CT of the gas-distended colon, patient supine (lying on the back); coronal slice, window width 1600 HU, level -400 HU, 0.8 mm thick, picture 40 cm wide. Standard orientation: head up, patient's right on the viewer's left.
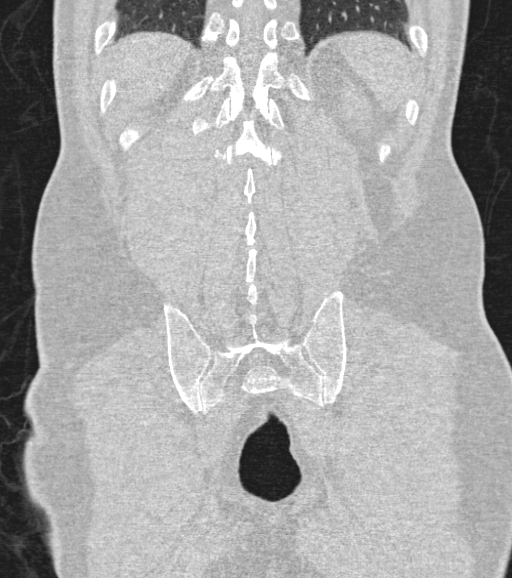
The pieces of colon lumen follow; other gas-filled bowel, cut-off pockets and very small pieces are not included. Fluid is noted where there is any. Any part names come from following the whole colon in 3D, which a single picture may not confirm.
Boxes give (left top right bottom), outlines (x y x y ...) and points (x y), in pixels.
One piece of colon lumen.
1. Rectum near the sigmoid colon, near the midline: (239 416 300 500); 4.2 cm wide.